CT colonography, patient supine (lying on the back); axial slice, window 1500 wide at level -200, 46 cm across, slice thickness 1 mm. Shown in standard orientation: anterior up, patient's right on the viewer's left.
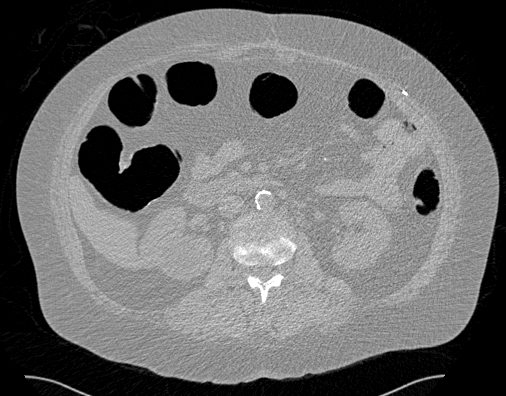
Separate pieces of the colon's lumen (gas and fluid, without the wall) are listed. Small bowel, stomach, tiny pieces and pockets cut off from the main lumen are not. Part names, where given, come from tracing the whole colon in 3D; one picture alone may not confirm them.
Pixels: a box is [left, top, right, bottom], an outline [x, y, x, y, ...], a point [x, y].
The slice lies about 7 cm above the top of the iliac crests. The open lumen of the colon shows in 6 places.
1. Right colic (hepatic) flexure running into the ascending colon, on the patient's right: outline [99, 126, 111, 128, 119, 138, 119, 174, 131, 165, 136, 152, 162, 145, 177, 160, 175, 179, 159, 196, 137, 210, 109, 201, 79, 166, 81, 145, 89, 132]; 4.1 cm wide; gas-filled; some tagged residue lies along the wall.
2. Transverse colon, on the patient's right: [108, 74, 155, 125]; 3.4 cm wide; filled with gas.
3. Transverse colon, on the patient's right: [167, 62, 216, 105]; 3.9 cm wide; gas only.
4. Transverse colon, near the midline: [250, 73, 296, 117]; 3.6 cm wide; gas-filled, no fluid.
5. Transverse colon, on the patient's left: [349, 79, 384, 117]; 2.9 cm wide; gas-filled, no fluid.
6. Descending colon, on the patient's left: [413, 170, 438, 214]; 2.1 cm wide; filled with gas.